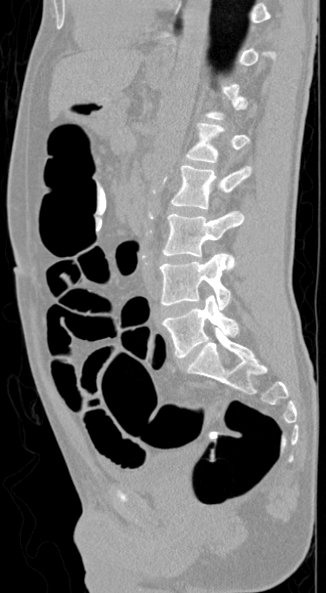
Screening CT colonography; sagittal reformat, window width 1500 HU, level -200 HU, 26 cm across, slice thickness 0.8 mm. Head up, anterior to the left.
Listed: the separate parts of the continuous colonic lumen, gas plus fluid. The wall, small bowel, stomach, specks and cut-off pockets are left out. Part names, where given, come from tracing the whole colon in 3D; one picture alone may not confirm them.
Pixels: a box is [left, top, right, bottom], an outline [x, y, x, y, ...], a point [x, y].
The fluid lies against the back wall of the bowel, so the patient is supine.
The plane lies 2 cm left of the midline. Colon lumen: 3 pieces.
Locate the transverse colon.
[39, 125, 106, 256], 4.8 cm wide, about 5% fluid, contrast-tagged, about 590 HU, up to 11 mm deep, fluid at [93, 181, 106, 231].
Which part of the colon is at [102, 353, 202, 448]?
Sigmoid colon near the rectum, 3.9 cm wide, no fluid.
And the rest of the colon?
Rectum, outline [236, 400, 271, 418, 284, 434, 286, 448, 247, 491, 221, 502, 205, 503, 196, 495, 193, 473, 212, 442, 208, 457, 204, 458, 210, 463, 220, 458, 216, 457, 219, 437, 243, 435, 225, 421, 230, 404], 3.7 cm wide, a little fluid, tagged bright, near 220 HU, up to 7 mm deep, fluid at [279, 432, 287, 454].